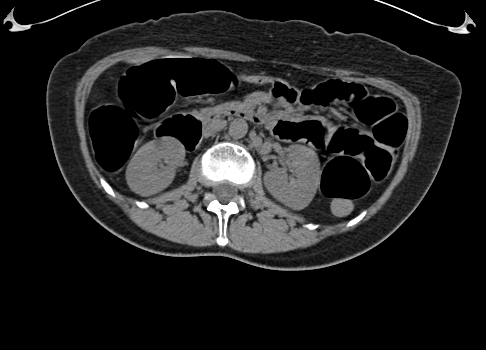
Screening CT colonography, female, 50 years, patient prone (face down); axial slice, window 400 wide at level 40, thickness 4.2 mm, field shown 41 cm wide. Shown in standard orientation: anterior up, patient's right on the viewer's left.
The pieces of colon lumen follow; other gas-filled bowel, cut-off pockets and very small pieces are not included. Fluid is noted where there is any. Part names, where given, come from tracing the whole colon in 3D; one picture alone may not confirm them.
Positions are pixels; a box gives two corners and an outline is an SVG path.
The slice lies about 9 cm above the iliac crests. The open lumen of the colon shows in 3 places.
1. Colon, on the patient's right: x1=90 y1=107 x2=135 y2=169; 3.5 cm wide.
2. Colon, on the patient's right: outline M176 59L215 61L229 72L228 86L221 91L182 94L176 79L170 76L167 81L173 90V98L151 116L140 113L121 95L120 82L128 76L129 69Z; 3.7 cm wide.
3. Colon, on the patient's left: x1=322 y1=157 x2=368 y2=197; 3.3 cm wide.
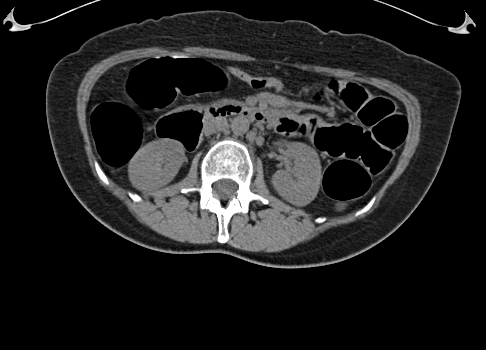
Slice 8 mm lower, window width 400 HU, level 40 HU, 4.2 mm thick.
Colon lumen: 3 pieces.
1. Colon, on the patient's right: x1=92 y1=104 x2=140 y2=165; 3.8 cm wide.
2. Colon, on the patient's right: x1=128 y1=60 x2=224 y2=106; 3.5 cm wide.
3. Colon, on the patient's left: x1=324 y1=161 x2=369 y2=198; 3.1 cm wide.
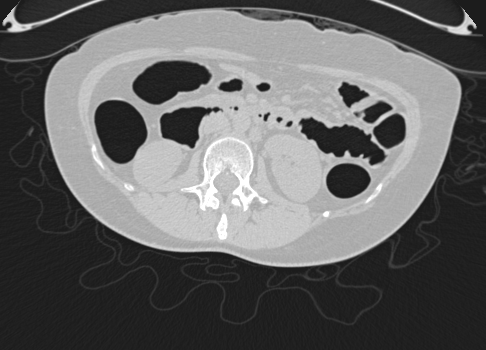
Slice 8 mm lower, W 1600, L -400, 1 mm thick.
3 separate pieces of colon lumen.
1. Colon, on the patient's right: x1=95 y1=101 x2=146 y2=162; 3.9 cm wide.
2. Colon, on the patient's right: x1=133 y1=61 x2=210 y2=103; 3.1 cm wide.
3. Colon, on the patient's left: x1=327 y1=164 x2=369 y2=197; 2.8 cm wide.